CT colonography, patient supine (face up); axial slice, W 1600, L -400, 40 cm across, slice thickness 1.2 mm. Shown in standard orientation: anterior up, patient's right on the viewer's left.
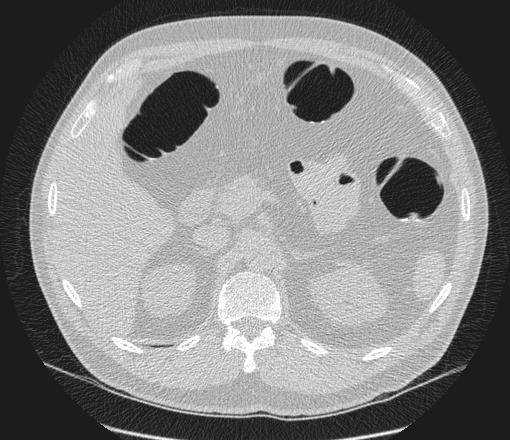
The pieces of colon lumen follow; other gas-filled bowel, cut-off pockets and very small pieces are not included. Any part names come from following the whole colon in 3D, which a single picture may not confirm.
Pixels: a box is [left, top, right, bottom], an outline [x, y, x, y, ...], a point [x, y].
The slice lies about 14 cm above the iliac crests. 6 separate pieces of colon lumen.
| Part | Side | Place | Width | Content |
| --- | --- | --- | --- | --- |
| hepatic flexure | on the patient's right | outline [187, 71, 213, 84, 218, 93, 217, 102, 211, 106, 202, 104, 206, 115, 174, 149, 165, 151, 157, 147, 158, 156, 138, 151, 123, 139, 124, 131, 141, 114, 143, 103, 155, 89, 175, 73] | 4.4 cm | filled with gas |
| ascending colon near the hepatic flexure | on the patient's right | [125, 147, 144, 160] | 0.5 cm | gas-filled, no fluid |
| transverse colon | on the patient's left | outline [301, 61, 311, 63, 299, 72, 293, 80, 291, 80, 287, 84, 285, 83, 285, 74, 288, 68, 292, 64] | 0.9 cm | gas-filled, no fluid |
| transverse colon | on the patient's left | [287, 65, 352, 121] | 3.6 cm | gas only |
| descending colon near the splenic flexure | on the patient's left | [377, 158, 395, 183] | 0.8 cm | gas only |
| descending colon | on the patient's left | [380, 158, 442, 217] | 3.6 cm | gas-filled, no fluid |
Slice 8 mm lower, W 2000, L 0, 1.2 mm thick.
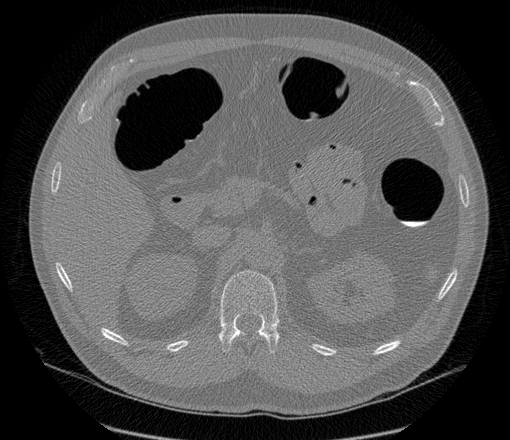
Colon lumen: 3 pieces.
| Part | Side | Place | Width | Content |
| --- | --- | --- | --- | --- |
| hepatic flexure | on the patient's right | [115, 68, 221, 170] | 5.1 cm | no fluid |
| transverse colon | on the patient's left | [282, 57, 348, 118] | 3.7 cm | gas-filled, no fluid |
| descending colon | on the patient's left | [382, 159, 443, 226] | 4.2 cm | about 5% fluid, contrast-tagged, about 1000 HU, up to 5 mm deep, fluid at [402, 220, 426, 226] |
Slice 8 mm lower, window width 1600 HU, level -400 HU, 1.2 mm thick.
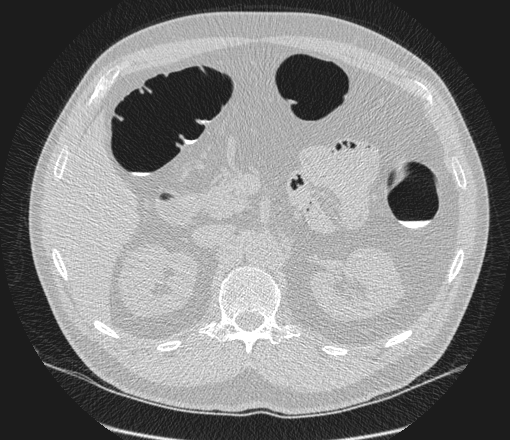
The open lumen of the colon shows in 3 places.
| Part | Side | Place | Width | Content |
| --- | --- | --- | --- | --- |
| transverse colon running into the hepatic flexure | on the patient's right | outline [192, 67, 205, 75, 207, 67, 227, 76, 230, 96, 210, 119, 194, 119, 204, 126, 197, 137, 189, 139, 177, 134, 182, 143, 175, 141, 174, 145, 179, 151, 161, 166, 150, 171, 125, 168, 112, 149, 112, 119, 124, 120, 115, 109, 137, 89, 140, 94, 145, 92, 143, 88, 151, 94, 146, 81] | 4.6 cm | gas-filled; some tagged residue lies along the wall |
| transverse colon | on the patient's left | [276, 55, 347, 119] | 4.0 cm | filled with gas |
| descending colon | on the patient's left | [388, 162, 437, 227] | 3.6 cm | 10% of it is fluid, tagged bright, near 1080 HU, up to 7 mm deep, fluid at [400, 219, 428, 227] |